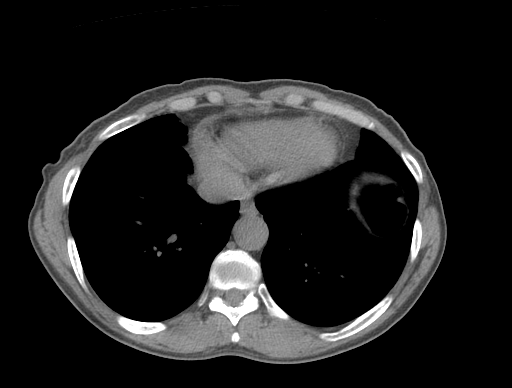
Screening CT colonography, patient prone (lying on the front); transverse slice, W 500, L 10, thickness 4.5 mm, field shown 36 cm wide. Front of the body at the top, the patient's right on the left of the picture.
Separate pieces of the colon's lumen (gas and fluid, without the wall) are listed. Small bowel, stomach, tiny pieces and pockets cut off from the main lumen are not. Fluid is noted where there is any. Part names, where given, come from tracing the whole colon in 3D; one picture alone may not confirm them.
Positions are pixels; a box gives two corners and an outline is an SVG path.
Height: about 21 cm above the iliac crests. The open lumen of the colon shows in one place.
1. Loop of colon, on the patient's left: x1=366 y1=189 x2=403 y2=232; 2.2 cm wide.
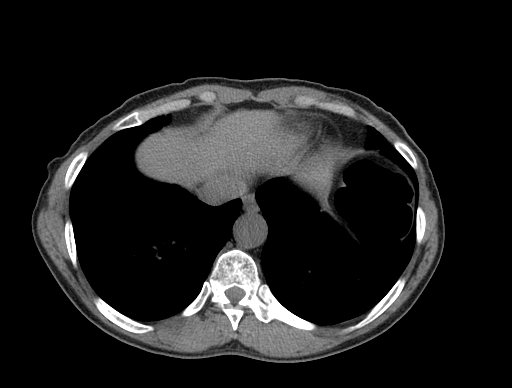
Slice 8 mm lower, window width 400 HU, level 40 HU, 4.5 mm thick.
Colon lumen: one piece.
1. Loop of colon, on the patient's left: x1=336 y1=163 x2=411 y2=251; 4.2 cm wide.
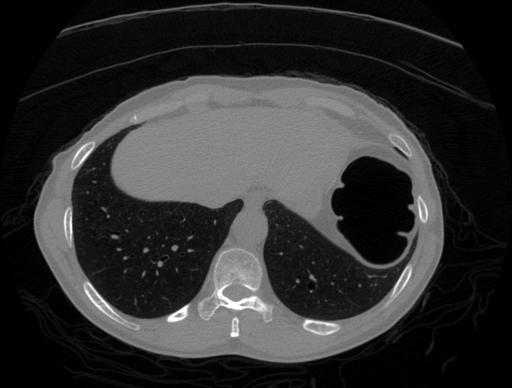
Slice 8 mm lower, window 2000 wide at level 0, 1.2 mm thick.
Colon lumen: one piece.
1. Loop of colon, on the patient's left: x1=332 y1=157 x2=413 y2=263; 4.7 cm wide.